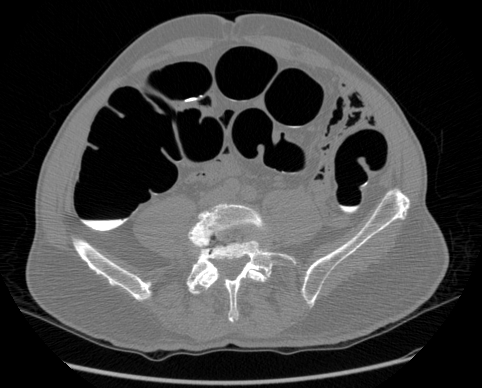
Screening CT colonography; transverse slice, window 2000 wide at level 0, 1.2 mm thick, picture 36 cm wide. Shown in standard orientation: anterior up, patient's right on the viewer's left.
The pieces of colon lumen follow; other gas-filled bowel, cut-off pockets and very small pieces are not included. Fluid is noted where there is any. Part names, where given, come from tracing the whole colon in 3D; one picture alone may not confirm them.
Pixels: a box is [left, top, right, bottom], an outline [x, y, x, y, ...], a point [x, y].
Patient supine (lying on the back): fluid settles along the back wall.
The slice lies about 2 cm below the iliac crests. The open lumen of the colon shows in 6 places.
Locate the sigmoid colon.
Near the midline, [215, 47, 276, 99], 3.9 cm wide; near the midline, outline [251, 108, 262, 111, 271, 121, 270, 138, 274, 146, 280, 141, 283, 133, 285, 141, 301, 150, 303, 154, 301, 168, 289, 171, 267, 165, 264, 162, 265, 145, 262, 143, 256, 145, 257, 153, 253, 157, 246, 157, 240, 152, 233, 141, 232, 129, 239, 114], 2.6 cm wide; on the patient's left, [265, 69, 322, 124], 3.9 cm wide.
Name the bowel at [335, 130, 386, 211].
Sigmoid-descending junction, 2.1 cm wide, 5% of it is fluid, contrast-tagged, about 970 HU, up to 6 mm deep, fluid at [340, 204, 357, 211].
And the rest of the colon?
Ascending colon near the cecum, on the patient's right, outline [124, 87, 137, 90, 161, 115, 165, 111, 149, 95, 163, 101, 176, 115, 198, 110, 199, 124, 204, 118, 213, 118, 221, 128, 222, 142, 213, 157, 193, 160, 185, 153, 176, 120, 172, 118, 180, 158, 174, 159, 162, 146, 159, 149, 175, 166, 175, 181, 161, 192, 148, 188, 149, 198, 139, 202, 125, 221, 98, 230, 81, 220, 74, 204, 75, 187, 80, 181, 85, 150, 99, 148, 88, 141, 98, 112, 105, 107, 119, 118, 125, 116, 109, 103, 111, 95], 5.1 cm wide, 5% of it is fluid, contrast-tagged, about 1160 HU, up to 10 mm deep, fluid at [81, 217, 126, 230].
Transverse colon, on the patient's right, [149, 62, 211, 99], 2.7 cm wide, gas, with bright residue at its wall.
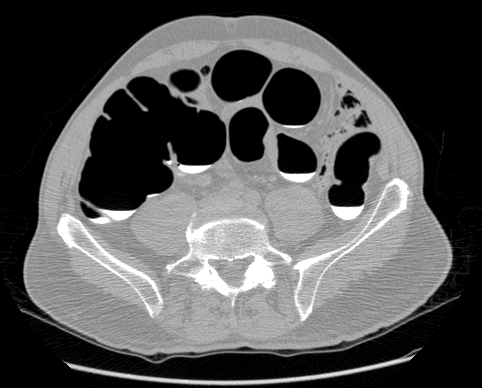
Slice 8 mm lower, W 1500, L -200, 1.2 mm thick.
7 separate pieces of colon lumen.
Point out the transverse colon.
On the patient's right, [171, 70, 198, 91], 1.6 cm wide.
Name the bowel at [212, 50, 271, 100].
Sigmoid colon, 3.5 cm wide.
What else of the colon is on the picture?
Stretch from the ascending colon to the cecum, on the patient's right, outline [137, 77, 148, 77, 164, 85, 173, 98, 195, 108, 197, 113, 201, 110, 216, 115, 225, 129, 224, 148, 209, 167, 187, 172, 179, 168, 177, 153, 169, 140, 166, 148, 171, 162, 164, 158, 161, 162, 171, 172, 170, 185, 147, 194, 125, 218, 95, 222, 85, 214, 81, 203, 101, 217, 102, 208, 79, 192, 85, 163, 92, 155, 91, 133, 100, 116, 108, 121, 112, 118, 104, 106, 118, 90, 124, 90, 142, 111, 149, 110, 127, 87], 5.3 cm wide, 5% of it is fluid, tagged bright, near 1030 HU, up to 11 mm deep, fluid at [179, 162, 210, 172] and [90, 208, 135, 222].
Sigmoid colon, near the midline, [229, 108, 267, 161], 2.6 cm wide.
Sigmoid colon, on the patient's left, [263, 68, 319, 124], 4.0 cm wide, gas-filled; some tagged residue lies along the wall.
Sigmoid colon, on the patient's left, [277, 134, 316, 181], 2.7 cm wide, about 15% fluid, contrast-tagged, about 1140 HU, up to 9 mm deep, fluid at [280, 170, 314, 181].
Sigmoid-descending junction, on the patient's left, outline [366, 132, 377, 137, 379, 147, 367, 158, 367, 176, 360, 185, 363, 192, 362, 208, 353, 218, 344, 219, 334, 212, 329, 198, 332, 186, 342, 184, 342, 180, 336, 177, 334, 171, 337, 153, 347, 140], 2.5 cm wide, 15% of it is fluid, contrast-tagged, about 1110 HU, up to 12 mm deep, fluid at [332, 204, 362, 219].
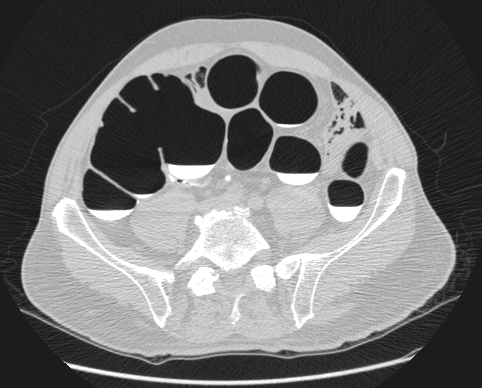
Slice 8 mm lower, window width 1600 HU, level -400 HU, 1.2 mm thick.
Colon lumen: 8 pieces.
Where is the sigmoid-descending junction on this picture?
On the patient's left, [328, 180, 362, 221], 2.4 cm wide, 35% of it is fluid, tagged bright, near 1100 HU, up to 13 mm deep, fluid at [329, 204, 360, 221]; on the patient's left, [343, 143, 366, 176], 1.5 cm wide.
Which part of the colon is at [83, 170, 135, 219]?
Ascending colon near the cecum, 2.6 cm wide, fluid fills about 20%, contrast-tagged, about 1160 HU, up to 9 mm deep, fluid at [89, 208, 131, 219].
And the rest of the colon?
Cecum near the ascending colon, on the patient's right, [91, 74, 224, 197], 4.6 cm wide, fluid fills about 5%, contrast-tagged, about 1170 HU, up to 13 mm deep, fluid at [168, 163, 213, 179].
Sigmoid colon, near the midline, [208, 55, 256, 107], 3.5 cm wide.
Sigmoid colon, near the midline, [227, 109, 272, 169], 3.2 cm wide.
Sigmoid colon, on the patient's left, [259, 72, 316, 123], 3.8 cm wide, gas, with bright residue at its wall.
Sigmoid colon, on the patient's left, [270, 137, 320, 184], 3.4 cm wide, 20% of it is fluid, contrast-tagged, about 1110 HU, up to 10 mm deep, fluid at [276, 171, 317, 184].